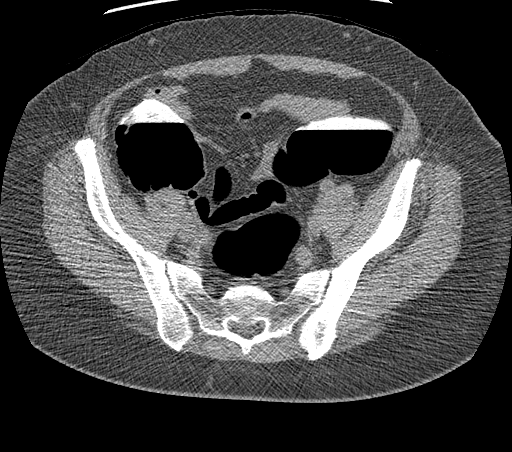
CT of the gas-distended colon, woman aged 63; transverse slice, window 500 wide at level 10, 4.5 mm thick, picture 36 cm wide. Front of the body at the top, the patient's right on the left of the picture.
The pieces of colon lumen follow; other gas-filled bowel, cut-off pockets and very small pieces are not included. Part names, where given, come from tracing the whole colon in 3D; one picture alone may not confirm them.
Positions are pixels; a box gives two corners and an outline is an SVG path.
The fluid lies against the anterior wall of the bowel, so the patient is prone.
The slice lies about 6 cm below the top of the iliac crests. The open lumen of the colon shows in 3 places.
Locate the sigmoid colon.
Sigmoid colon near the rectum, near the midline, x1=214 y1=216 x2=296 y2=272, 3.7 cm wide, gas only; on the patient's left, x1=275 y1=116 x2=390 y2=183, 4.0 cm wide, 20% of it is fluid, tagged bright, near 330 HU, up to 12 mm deep, fluid at x1=294 y1=116 x2=390 y2=132.
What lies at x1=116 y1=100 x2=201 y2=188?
Cecum near the ascending colon, 5.0 cm wide, about 20% fluid, contrast-tagged, about 370 HU, up to 20 mm deep, fluid at x1=120 y1=100 x2=188 y2=127.
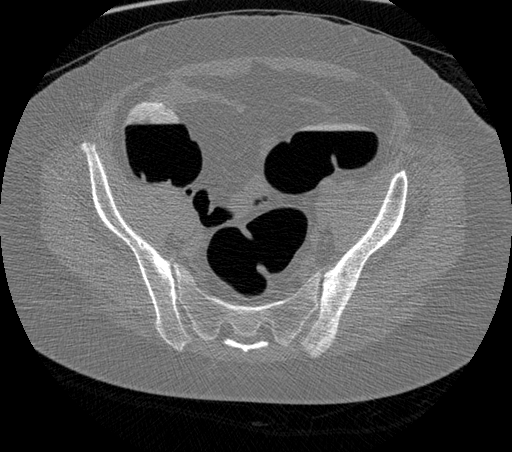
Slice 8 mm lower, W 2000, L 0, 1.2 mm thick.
3 separate pieces of colon lumen.
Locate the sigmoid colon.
Sigmoid colon near the rectum, across the midline, outline M284 208L298 210L306 218L301 244L281 270L271 272L264 264L256 263V272L265 280L262 291L245 294L236 290L209 263L207 250L211 239L219 230L233 227L253 240L247 224L265 213Z, 3.4 cm wide, gas-filled, no fluid; on the patient's left, x1=265 y1=124 x2=376 y2=193, 3.5 cm wide, fluid fills about 10%, contrast-tagged, about 280 HU, up to 6 mm deep, fluid at x1=300 y1=124 x2=370 y2=131.
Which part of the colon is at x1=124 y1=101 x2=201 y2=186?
Cecum, 4.4 cm wide, about 25% fluid, tagged bright, near 360 HU, up to 18 mm deep, fluid at x1=124 y1=101 x2=184 y2=126.
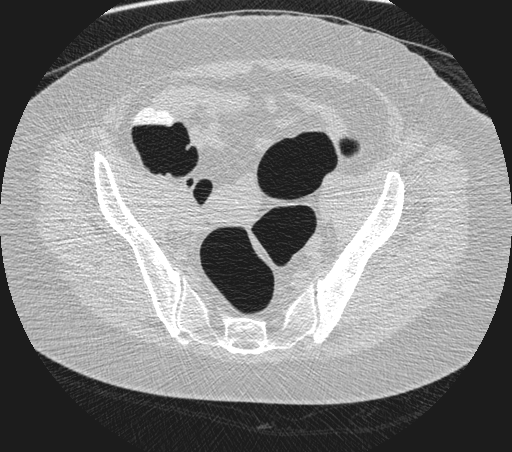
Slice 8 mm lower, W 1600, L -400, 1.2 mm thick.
The open lumen of the colon shows in 5 places.
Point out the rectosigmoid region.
Near the midline, x1=200 y1=227 x2=273 y2=312, 3.6 cm wide, gas only.
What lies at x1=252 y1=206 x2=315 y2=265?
Sigmoid colon, 3.3 cm wide, gas only.
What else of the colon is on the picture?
Cecum, on the patient's right, x1=132 y1=108 x2=197 y2=175, 3.6 cm wide, about 20% fluid, tagged (340 HU), up to 14 mm deep, fluid at x1=132 y1=108 x2=179 y2=127.
Sigmoid colon, near the midline, x1=257 y1=132 x2=336 y2=198, 4.1 cm wide, gas-filled, no fluid.
Sigmoid colon, on the patient's left, x1=341 y1=139 x2=356 y2=154, 0.9 cm wide, gas only.